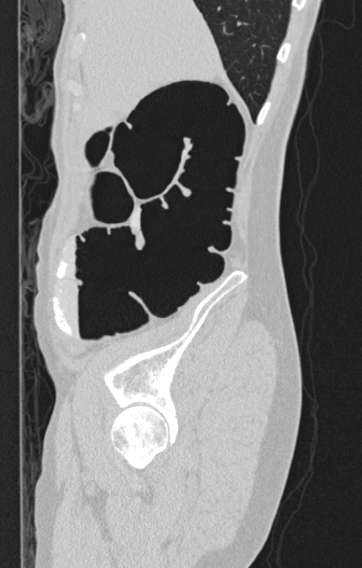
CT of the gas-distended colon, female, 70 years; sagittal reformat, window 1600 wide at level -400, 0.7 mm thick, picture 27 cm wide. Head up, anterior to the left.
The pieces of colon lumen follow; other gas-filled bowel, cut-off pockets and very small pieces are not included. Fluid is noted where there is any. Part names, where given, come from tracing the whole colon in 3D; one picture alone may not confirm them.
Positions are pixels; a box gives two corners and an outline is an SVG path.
Position: prone (lying on the front), as the fluid layers on the front side.
The plane lies 9 cm right of the midline. Colon lumen: 3 pieces.
1. Stretch from the hepatic flexure to the cecum: outline M182 81L221 87L225 104L235 106L244 127L241 154L233 157L235 182L224 189L232 193L225 208L229 220L221 221L229 226V244L206 248L220 255L222 271L211 281L197 280L198 290L166 316L153 314L128 290L147 315L145 322L96 339H71L59 327L55 307L67 241L78 236L84 243L82 234L93 227L110 235L111 228L128 226L135 248L142 250L143 232L131 223L136 208L158 198L168 209L164 195L175 184L183 196L192 193L179 181L191 157L190 137L182 138L180 160L165 188L144 198L115 165L112 150L117 126L133 127L127 119L142 99Z; 5.3 cm wide; about 5% fluid, near 160 HU, up to 20 mm deep, fluid at x1=131 y1=207 x2=141 y2=230 and x1=55 y1=237 x2=81 y2=340.
2. Transverse colon: outline M107 128H110L109 132L107 133V147L99 162L96 165H92L86 156V144L93 135L98 133L99 131H104Z; 1.5 cm wide.
3. Transverse colon: x1=92 y1=172 x2=133 y2=222; 2.8 cm wide.